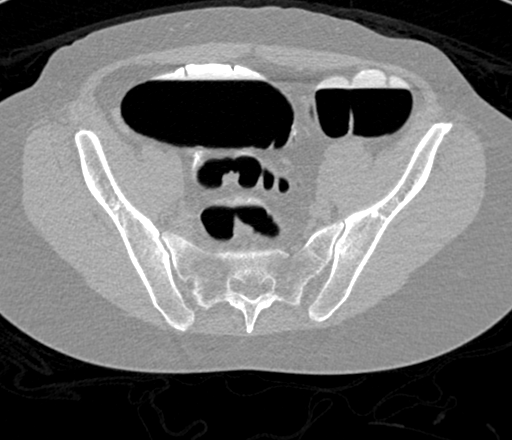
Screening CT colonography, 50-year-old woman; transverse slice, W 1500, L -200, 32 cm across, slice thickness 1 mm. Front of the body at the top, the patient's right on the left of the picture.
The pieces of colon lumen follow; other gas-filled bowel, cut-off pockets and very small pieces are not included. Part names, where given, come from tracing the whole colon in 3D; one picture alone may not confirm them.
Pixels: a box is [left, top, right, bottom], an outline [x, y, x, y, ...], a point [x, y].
Position: prone, as the fluid layers on the anterior side.
Level: about 7 cm below the iliac crests. Colon lumen: 5 pieces.
| Part | Side | Place | Width | Content |
| --- | --- | --- | --- | --- |
| transverse colon | on the patient's right | [121, 64, 292, 147] | 5.1 cm | 15% of it is fluid, contrast-tagged, about 660 HU, up to 12 mm deep, fluid at [150, 64, 265, 82] |
| sigmoid colon | near the midline | [198, 157, 260, 186] | 1.4 cm | gas-filled, no fluid |
| sigmoid colon near the rectum | near the midline | outline [257, 198, 264, 203, 263, 209, 266, 216, 276, 226, 277, 231, 273, 235, 256, 230, 236, 213, 232, 217, 232, 234, 228, 238, 215, 237, 206, 229, 201, 216, 205, 210, 214, 208, 213, 203, 224, 201, 231, 204, 226, 205, 226, 209, 237, 209, 243, 207, 242, 203] | 1.7 cm | 10% of it is fluid, near 130 HU, up to 7 mm deep, fluid at [241, 198, 264, 208] |
| sigmoid colon | near the midline | [264, 171, 273, 188] | 0.6 cm | gas only |
| sigmoid colon | on the patient's left | [316, 69, 411, 136] | 3.6 cm | fluid fills about 25%, tagged bright, near 350 HU, up to 14 mm deep, fluid at [316, 69, 410, 91] |
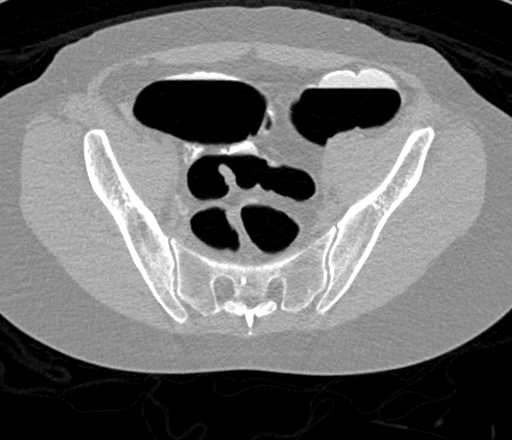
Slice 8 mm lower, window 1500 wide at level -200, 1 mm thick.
5 separate pieces of colon lumen.
| Part | Side | Place | Width | Content |
| --- | --- | --- | --- | --- |
| transverse colon | on the patient's right | [134, 72, 265, 142] | 4.3 cm | 5% of it is fluid, contrast-tagged, about 510 HU, up to 6 mm deep, fluid at [163, 72, 240, 81] |
| sigmoid colon | across the midline | outline [246, 142, 253, 144, 257, 157, 264, 160, 268, 167, 291, 168, 307, 174, 314, 186, 312, 194, 297, 199, 271, 188, 266, 189, 258, 181, 250, 187, 242, 187, 237, 183, 233, 170, 221, 162, 217, 171, 227, 186, 226, 192, 219, 197, 195, 196, 188, 185, 191, 166, 202, 157, 218, 157, 222, 150, 231, 147, 234, 148, 232, 157, 245, 156] | 2.0 cm | fluid fills about 5%, contrast-tagged, about 470 HU, up to 10 mm deep, fluid at [245, 142, 258, 157] and [220, 147, 234, 156] |
| rectosigmoid region | - | [191, 208, 238, 249] | 2.0 cm | filled with gas |
| sigmoid colon | near the midline | outline [256, 199, 260, 201, 261, 207, 283, 213, 297, 226, 295, 236, 283, 248, 274, 251, 263, 250, 248, 233, 241, 212, 246, 201] | 2.5 cm | almost all gas |
| sigmoid colon | on the patient's left | [292, 68, 399, 144] | 3.6 cm | about 25% fluid, tagged bright, near 390 HU, up to 15 mm deep, fluid at [306, 68, 398, 92] |
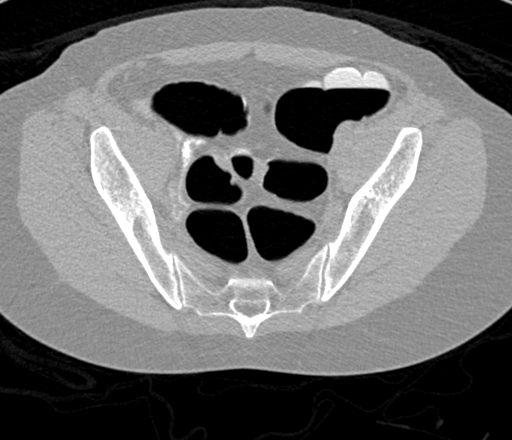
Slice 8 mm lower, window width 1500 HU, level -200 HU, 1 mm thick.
Colon lumen: 7 pieces.
| Part | Side | Place | Width | Content |
| --- | --- | --- | --- | --- |
| transverse colon | on the patient's right | [153, 82, 245, 135] | 3.1 cm | gas only |
| sigmoid colon | on the patient's right | [186, 156, 240, 203] | 2.4 cm | no fluid |
| rectosigmoid region | near the midline | [186, 210, 246, 262] | 2.7 cm | filled with gas |
| sigmoid colon | near the midline | [232, 148, 251, 178] | 1.1 cm | fluid fills about 20%, tagged (270 HU), up to 6 mm deep, fluid at [233, 148, 249, 156] |
| sigmoid colon | near the midline | [248, 207, 314, 259] | 2.9 cm | filled with gas |
| sigmoid colon | near the midline | [264, 161, 326, 200] | 2.3 cm | no fluid |
| sigmoid colon | on the patient's left | outline [342, 67, 380, 73, 389, 88, 385, 103, 359, 119, 341, 120, 331, 134, 327, 152, 289, 139, 276, 125, 280, 98, 303, 84, 321, 81, 327, 73] | 3.6 cm | 25% of it is fluid, tagged (390 HU), up to 15 mm deep, fluid at [301, 67, 389, 91] |